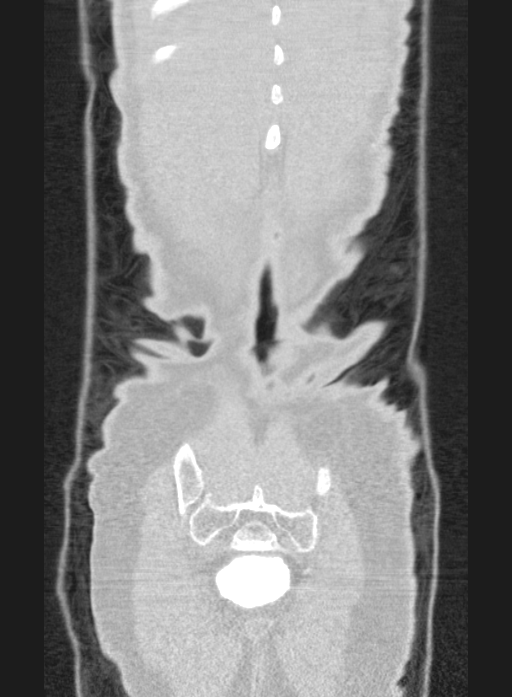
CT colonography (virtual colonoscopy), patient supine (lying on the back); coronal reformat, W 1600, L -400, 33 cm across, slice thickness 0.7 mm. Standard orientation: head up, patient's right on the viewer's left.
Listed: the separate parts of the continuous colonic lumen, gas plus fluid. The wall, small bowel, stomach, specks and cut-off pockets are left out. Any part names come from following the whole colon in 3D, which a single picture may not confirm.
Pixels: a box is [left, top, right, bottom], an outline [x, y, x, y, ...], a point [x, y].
One piece of colon lumen.
1. Rectum near the sigmoid colon, near the midline: [217, 556, 289, 606]; 3.2 cm wide; filled with fluid, contrast-tagged, about 1330 HU.